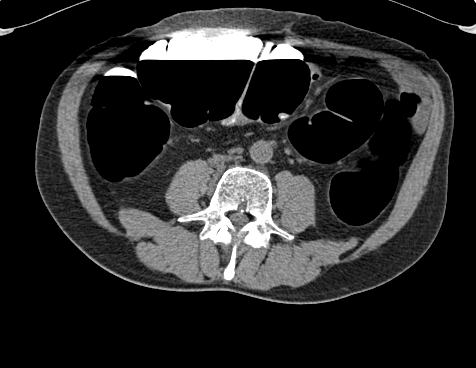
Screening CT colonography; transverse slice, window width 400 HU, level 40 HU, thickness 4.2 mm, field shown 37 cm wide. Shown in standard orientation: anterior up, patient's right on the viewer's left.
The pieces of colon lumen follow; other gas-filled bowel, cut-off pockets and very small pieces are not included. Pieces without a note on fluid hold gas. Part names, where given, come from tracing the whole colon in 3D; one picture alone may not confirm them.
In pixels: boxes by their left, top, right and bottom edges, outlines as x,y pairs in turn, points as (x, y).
Position: prone, as the fluid layers on the front side.
Height: about 2 cm above the top of the iliac crests. Colon lumen: 5 pieces.
| Part | Side | Place | Width | Content |
| --- | --- | --- | --- | --- |
| loop of colon | on the patient's right | (l=88, t=69, r=168, b=178) | 5.3 cm | under 5% fluid, tagged bright, near 920 HU, up to 8 mm deep, fluid at (l=104, t=69, r=134, b=78) |
| loop of colon | across the midline | (l=138, t=32, r=308, b=125) | 5.7 cm | 30% of it is fluid, tagged (840 HU), up to 26 mm deep, fluid at (l=140, t=32, r=302, b=64) |
| loop of colon | on the patient's left | outline (348,81,368,82,379,92,380,112,373,128,358,145,334,160,319,161,308,157,292,142,292,126,304,120,311,127,315,124,314,117,321,113,354,124,353,118,327,103,331,89) | 3.3 cm | gas |
| loop of colon | on the patient's left | (l=331, t=164, r=395, b=223) | 3.6 cm | gas |
| loop of colon | on the patient's left | outline (394,103,399,107,402,115,401,127,394,137,382,144,377,144,377,139,380,135,381,126,387,117,387,108,389,105) | 1.4 cm | gas |